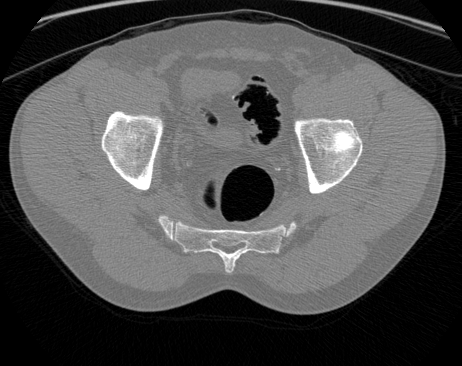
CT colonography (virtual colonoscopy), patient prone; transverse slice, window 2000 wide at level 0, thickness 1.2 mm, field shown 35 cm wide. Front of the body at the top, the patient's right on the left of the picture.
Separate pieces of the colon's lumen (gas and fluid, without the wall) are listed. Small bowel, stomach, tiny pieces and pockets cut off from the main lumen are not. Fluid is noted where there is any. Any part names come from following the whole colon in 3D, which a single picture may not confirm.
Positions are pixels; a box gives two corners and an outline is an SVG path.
The slice lies about 10 cm below the top of the iliac crests. The open lumen of the colon shows in 2 places.
Colonic loop, near the midline, at x1=221 y1=165 x2=273 y2=220: 3.7 cm wide. Colonic loop, on the patient's left, at outline M250 85L264 87L265 95L268 96L269 94L277 101L274 106L279 114L273 118L278 122V129L275 136L265 144L260 141L257 135L262 134L263 131L259 128L256 120L253 117L249 120L243 115L251 103L245 100L239 106L240 95L248 90L251 87Z: 1.9 cm wide.
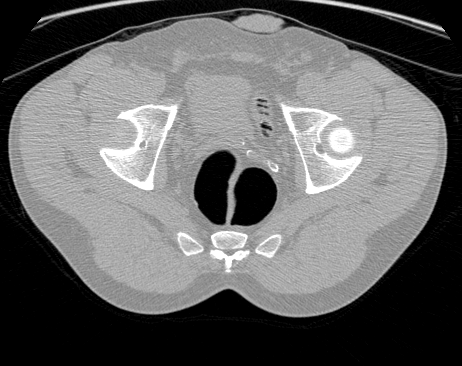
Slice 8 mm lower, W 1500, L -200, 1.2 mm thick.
The open lumen of the colon shows in 2 places.
Rectum, near the midline, at x1=194 y1=151 x2=234 y2=223: 2.4 cm wide. Colonic loop, near the midline, at x1=231 y1=168 x2=276 y2=224: 3.1 cm wide.
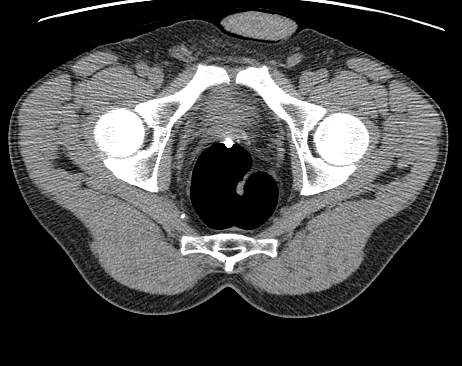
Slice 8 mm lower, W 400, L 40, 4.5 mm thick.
The open lumen of the colon shows in one place.
Rectum, near the midline, at x1=191 y1=140 x2=277 y2=228: 3.3 cm wide, under 5% fluid, contrast-tagged, about 2800 HU, up to 8 mm deep, fluid at x1=222 y1=140 x2=234 y2=149.